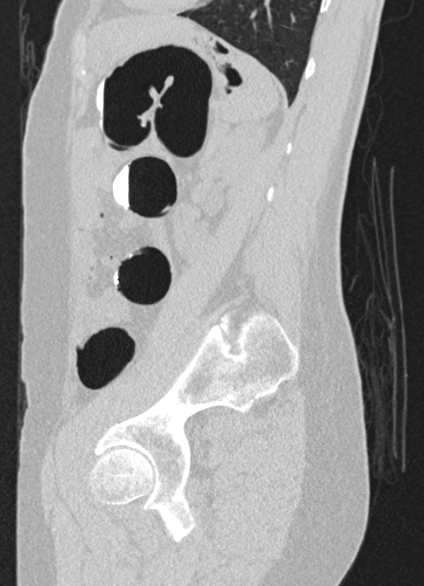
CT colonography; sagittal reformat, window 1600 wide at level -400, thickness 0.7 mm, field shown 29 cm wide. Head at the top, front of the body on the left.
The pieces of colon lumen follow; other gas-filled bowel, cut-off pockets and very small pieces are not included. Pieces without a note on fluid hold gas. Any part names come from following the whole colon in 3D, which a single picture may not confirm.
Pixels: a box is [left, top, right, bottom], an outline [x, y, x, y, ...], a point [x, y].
Patient prone: fluid settles along the front wall.
The plane lies 5 cm left of the midline. Colon lumen: 4 pieces.
1. Colonic loop: [77, 328, 133, 388]; 3.0 cm wide.
2. Colonic loop: [96, 46, 211, 156]; 3.4 cm wide; a little fluid, contrast-tagged, about 790 HU, up to 7 mm deep, fluid at [96, 81, 105, 117].
3. Colonic loop: [113, 157, 176, 217]; 3.7 cm wide; 20% of it is fluid, tagged (940 HU), up to 12 mm deep, fluid at [113, 166, 130, 208].
4. Colonic loop: [114, 247, 170, 303]; 3.3 cm wide; under 5% fluid, contrast-tagged, about 820 HU, up to 4 mm deep, fluid at [114, 271, 119, 286].